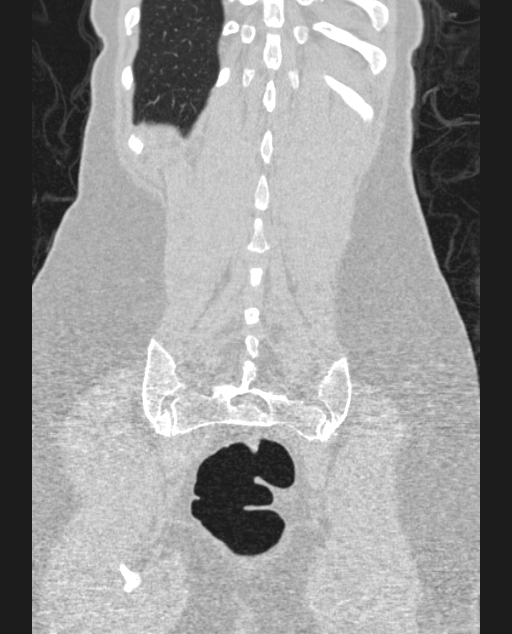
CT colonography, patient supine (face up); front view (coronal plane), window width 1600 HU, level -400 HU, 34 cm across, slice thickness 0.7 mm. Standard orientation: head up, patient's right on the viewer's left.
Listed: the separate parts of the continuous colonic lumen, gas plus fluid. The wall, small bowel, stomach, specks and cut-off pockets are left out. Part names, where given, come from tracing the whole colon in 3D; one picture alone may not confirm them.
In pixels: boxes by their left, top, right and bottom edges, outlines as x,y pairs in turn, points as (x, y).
The open lumen of the colon shows in one place.
1. Rectum near the sigmoid colon, near the midline: (l=192, t=440, r=293, b=554); 3.7 cm wide; gas-filled, no fluid.